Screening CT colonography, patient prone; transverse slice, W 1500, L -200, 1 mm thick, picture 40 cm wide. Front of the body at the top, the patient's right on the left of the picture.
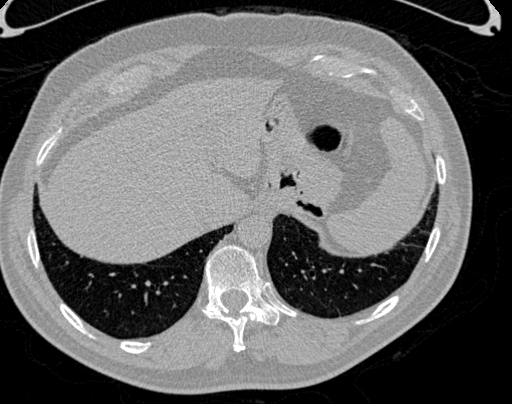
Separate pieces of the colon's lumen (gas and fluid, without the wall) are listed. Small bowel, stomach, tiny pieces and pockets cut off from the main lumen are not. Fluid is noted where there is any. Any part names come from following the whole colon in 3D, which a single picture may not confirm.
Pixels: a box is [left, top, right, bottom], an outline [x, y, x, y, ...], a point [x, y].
Height: about 17 cm above the top of the iliac crests. Colon lumen: one piece.
1. Splenic flexure, on the patient's left: [311, 126, 339, 150]; 1.7 cm wide.